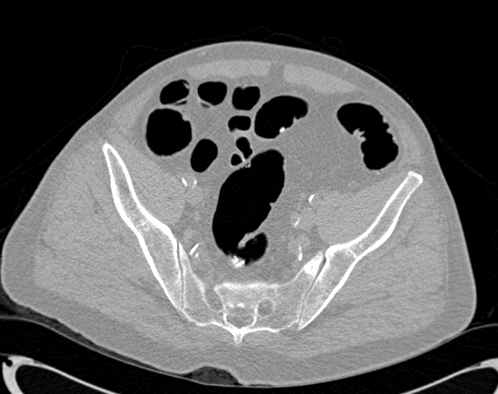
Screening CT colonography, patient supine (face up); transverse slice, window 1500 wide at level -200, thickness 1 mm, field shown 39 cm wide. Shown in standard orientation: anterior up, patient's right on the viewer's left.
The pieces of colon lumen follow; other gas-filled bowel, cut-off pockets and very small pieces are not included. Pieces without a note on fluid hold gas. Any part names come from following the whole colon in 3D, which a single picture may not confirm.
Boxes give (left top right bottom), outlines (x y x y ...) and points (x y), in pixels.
Level: about 9 cm below the iliac crests. The open lumen of the colon shows in 4 places.
Cecum, on the patient's right, at (147 109 190 154): 3.2 cm wide. Sigmoid colon near the rectum, near the midline, at outline (269 150 282 157 283 182 276 199 268 203 266 216 237 242 240 250 248 241 256 241 259 234 265 238 262 254 255 259 251 257 246 263 244 257 235 252 226 253 218 245 213 219 220 190 229 176 241 168 249 168 252 159): 3.9 cm wide, gas-filled; some tagged residue lies along the wall. Sigmoid colon, near the midline, at (255 96 306 137): 2.2 cm wide. Sigmoid colon, on the patient's left, at outline (347 104 371 106 381 116 381 121 387 125 385 131 391 135 397 152 394 158 384 166 379 168 367 166 362 150 362 143 367 139 363 135 365 131 357 127 350 132 338 118 339 109): 2.4 cm wide.
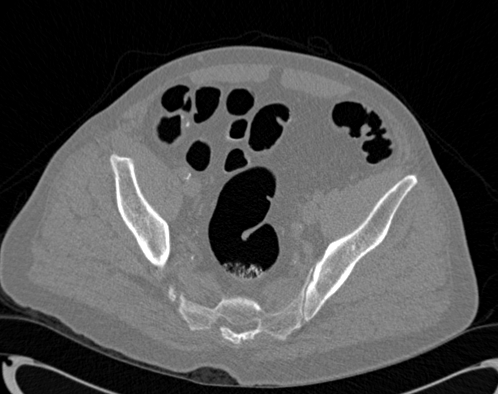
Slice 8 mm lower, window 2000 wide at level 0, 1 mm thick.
Colon lumen: 4 pieces.
Cecum, on the patient's right, at (158 116 179 142): 1.6 cm wide. Sigmoid colon near the rectum, near the midline, at (209 168 278 270): 3.8 cm wide. Sigmoid colon, near the midline, at outline (273 104 280 104 287 108 288 116 286 120 278 115 275 116 276 122 281 126 280 134 269 147 265 146 262 149 255 150 249 143 252 122 256 114 262 108): 2.2 cm wide. Sigmoid colon, on the patient's left, at outline (343 102 359 104 368 115 372 111 378 117 380 120 378 128 385 131 380 135 383 139 389 141 387 148 390 153 387 156 376 162 367 160 370 154 363 149 363 145 366 141 376 137 374 133 367 135 372 129 367 122 359 127 358 136 350 134 351 128 348 125 335 123 332 115 333 110 337 104): 1.9 cm wide.
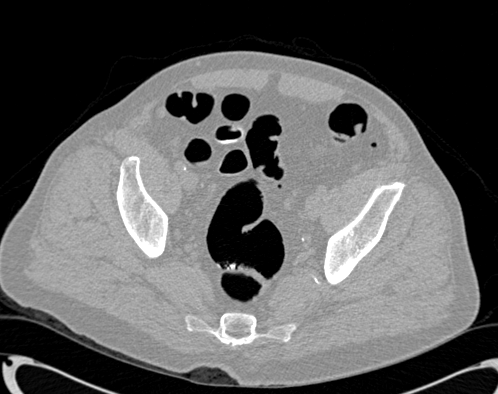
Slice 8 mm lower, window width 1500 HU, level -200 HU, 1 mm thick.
4 separate pieces of colon lumen.
Sigmoid colon near the rectum, near the midline, at outline (250 181 254 181 260 192 261 213 244 224 240 232 247 234 267 220 278 231 283 247 280 266 267 278 243 262 236 268 235 260 223 261 222 267 208 248 208 230 222 198 230 189): 3.2 cm wide, gas-filled; some tagged residue lies along the wall. Rectum, near the midline, at (222 274 260 300): 1.9 cm wide. Sigmoid colon, near the midline, at outline (266 115 274 116 280 127 278 134 271 134 267 137 270 141 276 141 272 152 273 158 277 157 276 165 282 171 278 179 265 173 263 170 266 166 264 164 253 166 250 149 246 142 247 134 253 127 253 123 259 117): 1.8 cm wide. Sigmoid colon, on the patient's left, at (329 104 366 135): 1.9 cm wide.